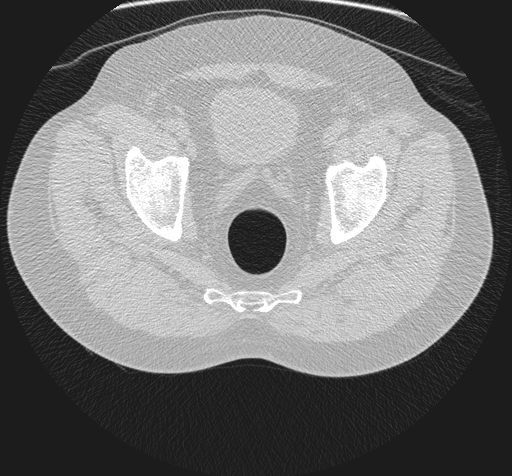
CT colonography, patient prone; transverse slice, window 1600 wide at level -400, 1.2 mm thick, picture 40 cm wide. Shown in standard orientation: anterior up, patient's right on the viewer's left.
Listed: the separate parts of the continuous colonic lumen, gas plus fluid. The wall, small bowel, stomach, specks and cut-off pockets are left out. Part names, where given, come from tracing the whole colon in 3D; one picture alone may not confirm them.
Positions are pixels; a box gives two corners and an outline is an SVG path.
The slice lies about 11 cm below the iliac crests. One piece of colon lumen.
1. Rectum, near the midline: x1=228 y1=211 x2=285 y2=273; 4.4 cm wide; filled with gas.